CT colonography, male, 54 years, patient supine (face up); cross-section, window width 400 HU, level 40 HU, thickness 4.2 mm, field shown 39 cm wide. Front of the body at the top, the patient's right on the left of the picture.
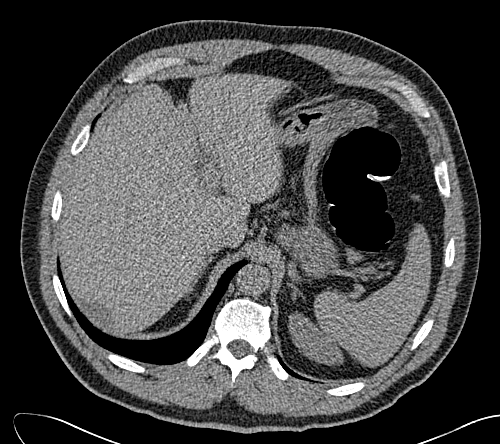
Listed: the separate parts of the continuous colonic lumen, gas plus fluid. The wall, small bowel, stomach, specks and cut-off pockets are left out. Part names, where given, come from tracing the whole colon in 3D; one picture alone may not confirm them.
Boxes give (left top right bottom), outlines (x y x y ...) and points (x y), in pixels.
The slice lies about 15 cm above the iliac crests. Colon lumen: one piece.
1. Splenic flexure, on the patient's left: (323 129 399 249); 3.7 cm wide; gas-filled; some tagged residue lies along the wall.